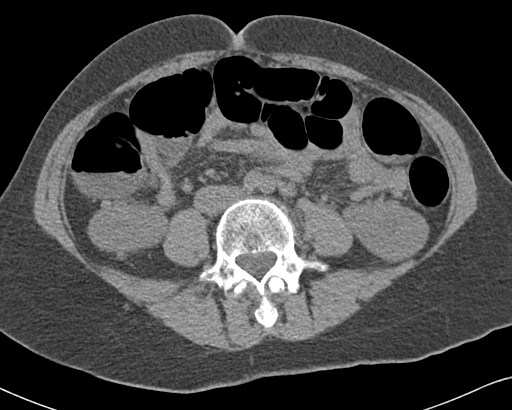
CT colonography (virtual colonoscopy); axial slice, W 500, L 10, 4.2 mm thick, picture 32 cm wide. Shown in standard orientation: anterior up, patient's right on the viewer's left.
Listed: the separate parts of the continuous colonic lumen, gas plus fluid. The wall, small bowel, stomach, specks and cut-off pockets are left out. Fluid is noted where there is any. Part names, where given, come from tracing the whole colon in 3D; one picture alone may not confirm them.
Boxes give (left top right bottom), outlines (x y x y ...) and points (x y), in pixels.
Patient supine (lying on the back): fluid settles along the back wall.
Height: at the top of the iliac crests. 5 separate pieces of colon lumen.
| Part | Side | Place | Width | Content |
| --- | --- | --- | --- | --- |
| ascending colon | on the patient's right | (72 128 141 199) | 3.3 cm | 50% of it is fluid, not tagged, about 20 HU, up to 20 mm deep, fluid at (72 168 141 199) |
| ascending colon | on the patient's right | outline (112 116 121 116 127 121 131 131 128 137 119 134 101 124) | 1.0 cm | gas |
| transverse colon | on the patient's right | (130 70 208 136) | 3.4 cm | gas |
| transverse colon | on the patient's left | (364 99 416 152) | 3.0 cm | gas |
| descending colon near the sigmoid colon | on the patient's left | (411 158 447 203) | 2.2 cm | gas |